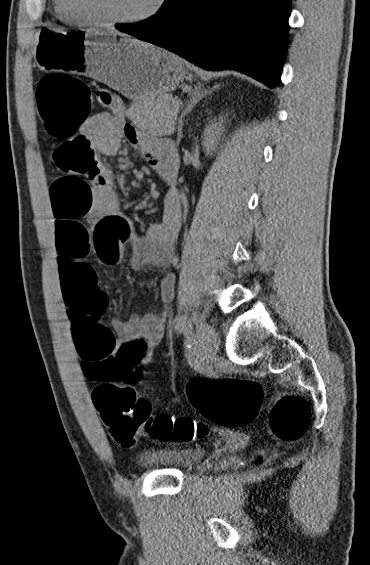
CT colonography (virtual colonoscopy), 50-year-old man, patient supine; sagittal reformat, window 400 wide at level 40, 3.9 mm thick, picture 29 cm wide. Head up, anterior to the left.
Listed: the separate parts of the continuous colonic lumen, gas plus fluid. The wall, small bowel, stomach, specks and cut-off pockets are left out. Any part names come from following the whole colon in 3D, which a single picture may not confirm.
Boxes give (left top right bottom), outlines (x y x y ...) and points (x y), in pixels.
The plane lies 3 cm left of the midline. Colon lumen: 8 pieces.
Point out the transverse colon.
(37 75 87 122), 3.4 cm wide, no fluid; (50 126 73 135), 0.6 cm wide, no fluid.
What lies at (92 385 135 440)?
Sigmoid colon, 2.1 cm wide, no fluid.
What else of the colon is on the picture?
Sigmoid colon, (136 401 149 421), 1.1 cm wide, filled with gas.
Sigmoid colon, (153 416 171 438), 1.4 cm wide, no fluid.
Sigmoid colon, (174 419 192 439), 1.4 cm wide, filled with gas.
Sigmoid colon near the rectum, (189 381 260 426), 3.5 cm wide, gas-filled, no fluid.
Rectum, (272 399 308 438), 2.7 cm wide, gas-filled, no fluid.